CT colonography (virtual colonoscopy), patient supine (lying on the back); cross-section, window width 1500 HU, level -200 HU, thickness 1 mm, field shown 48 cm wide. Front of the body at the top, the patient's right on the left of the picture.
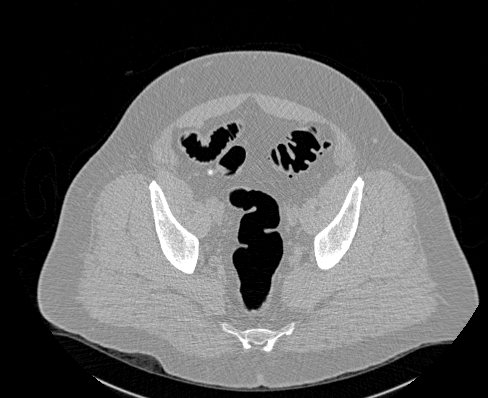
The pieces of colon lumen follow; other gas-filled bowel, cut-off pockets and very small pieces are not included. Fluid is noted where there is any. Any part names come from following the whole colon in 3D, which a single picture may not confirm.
Pixels: a box is [left, top, right, bottom], an outline [x, y, x, y, ...], a point [x, y].
Level: about 11 cm below the top of the iliac crests. The open lumen of the colon shows in 3 places.
Sigmoid colon, near the midline, at outline [235, 146, 241, 147, 244, 150, 244, 159, 237, 166, 234, 172, 229, 173, 232, 170, 221, 164, 220, 161, 229, 150]: 1.8 cm wide. Rectum near the sigmoid colon, near the midline, at [230, 190, 282, 308]: 3.7 cm wide. Sigmoid colon, on the patient's left, at outline [294, 131, 310, 133, 319, 146, 317, 150, 313, 147, 309, 149, 315, 155, 315, 158, 311, 161, 306, 158, 304, 159, 303, 162, 307, 165, 306, 168, 299, 169, 297, 171, 294, 170, 291, 163, 287, 165, 287, 169, 284, 167, 281, 161, 281, 154, 278, 149, 279, 144, 282, 144, 289, 157, 293, 161, 295, 159, 296, 155, 288, 144, 289, 143, 294, 147, 297, 145, 297, 143, 292, 140, 292, 132]: 1.8 cm wide.
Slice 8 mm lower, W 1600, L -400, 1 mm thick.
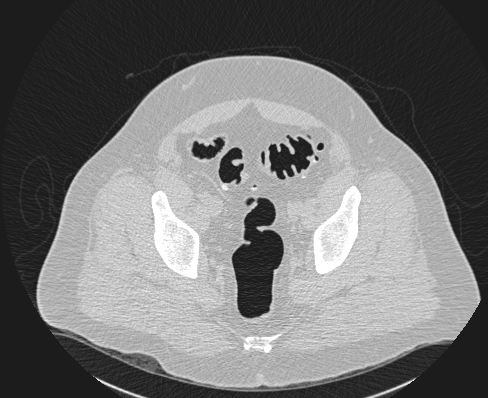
3 separate pieces of colon lumen.
Sigmoid colon, near the midline, at [219, 148, 242, 182]: 1.7 cm wide. Rectum near the sigmoid colon, near the midline, at outline [260, 198, 272, 204, 274, 218, 270, 224, 256, 225, 255, 228, 260, 232, 268, 230, 276, 233, 282, 242, 282, 255, 277, 267, 272, 270, 268, 310, 247, 317, 238, 308, 238, 282, 232, 257, 243, 244, 251, 243, 244, 237, 245, 218, 258, 205]: 3.8 cm wide. Sigmoid colon, on the patient's left, at outline [287, 136, 297, 142, 299, 141, 298, 137, 303, 139, 310, 145, 312, 153, 305, 157, 309, 162, 305, 168, 301, 168, 298, 172, 296, 166, 292, 163, 290, 168, 293, 174, 290, 176, 287, 171, 283, 169, 281, 171, 284, 178, 280, 178, 278, 177, 277, 172, 271, 169, 269, 147, 274, 144, 276, 151, 279, 153, 281, 151, 280, 144, 283, 144, 288, 149, 289, 153, 293, 155, 295, 149]: 1.8 cm wide.
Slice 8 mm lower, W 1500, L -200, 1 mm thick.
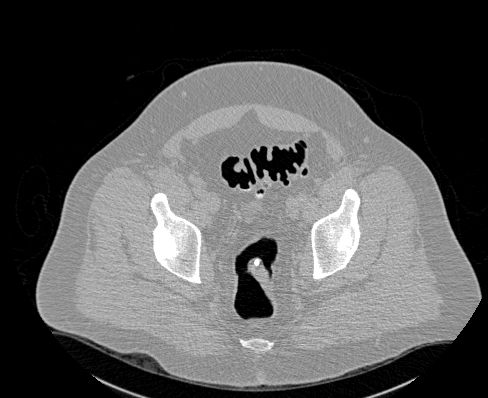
The open lumen of the colon shows in 3 places.
Sigmoid colon, near the midline, at outline [229, 157, 238, 158, 238, 160, 232, 166, 232, 169, 236, 173, 240, 173, 242, 170, 247, 174, 248, 169, 244, 162, 244, 159, 248, 161, 254, 179, 253, 183, 250, 179, 248, 180, 248, 187, 241, 187, 239, 182, 234, 186, 230, 186, 228, 181, 222, 175, 222, 164]: 1.3 cm wide. Rectum near the sigmoid colon, near the midline, at outline [265, 238, 273, 241, 276, 246, 276, 253, 269, 264, 271, 272, 258, 255, 247, 261, 244, 271, 258, 283, 272, 307, 272, 312, 267, 316, 244, 318, 235, 307, 239, 285, 236, 258, 246, 248]: 2.9 cm wide, gas, with bright residue at its wall. Sigmoid colon, on the patient's left, at outline [300, 141, 305, 144, 305, 147, 302, 147, 303, 158, 299, 165, 295, 161, 292, 162, 292, 166, 295, 169, 294, 172, 290, 172, 286, 168, 284, 170, 286, 175, 285, 179, 288, 181, 287, 184, 281, 180, 279, 171, 275, 174, 275, 180, 271, 178, 269, 171, 265, 168, 262, 169, 263, 175, 261, 177, 257, 174, 257, 165, 251, 157, 251, 152, 254, 149, 258, 153, 261, 147, 265, 147, 265, 158, 269, 162, 273, 159, 273, 147, 277, 147, 281, 151, 284, 149, 288, 152, 291, 148, 294, 153, 297, 153, 298, 151, 295, 144, 300, 145]: 1.9 cm wide.